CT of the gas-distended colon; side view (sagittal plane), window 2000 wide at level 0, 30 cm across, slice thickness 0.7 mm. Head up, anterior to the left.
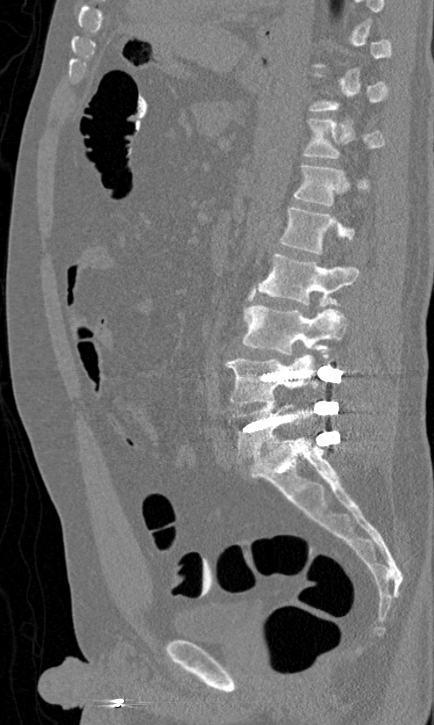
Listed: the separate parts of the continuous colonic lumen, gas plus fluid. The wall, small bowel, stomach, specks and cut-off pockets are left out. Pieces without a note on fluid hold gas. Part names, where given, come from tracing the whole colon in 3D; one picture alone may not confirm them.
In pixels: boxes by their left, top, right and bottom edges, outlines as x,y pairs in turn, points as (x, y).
Patient supine: fluid settles along the back wall.
The plane lies 2 cm left of the midline. The open lumen of the colon shows in 8 places.
| Part | Place | Width | Content |
| --- | --- | --- | --- |
| transverse colon | outline (111,71,129,75,137,94,147,104,138,130,123,136,129,142,124,146,131,150,125,155,124,167,131,174,131,186,121,197,112,196,114,189,104,186,102,173,87,156,87,152,93,150,85,144,90,136,84,135,80,128,83,117,93,118,85,109,90,107,104,75) | 3.6 cm | 5% of it is fluid, tagged bright, near 770 HU, up to 11 mm deep, fluid at (l=132, t=95, r=147, b=131) |
| sigmoid colon | (l=143, t=494, r=174, b=529) | 1.9 cm | gas |
| sigmoid colon | (l=153, t=527, r=174, b=548) | 1.1 cm | gas |
| sigmoid colon | (l=172, t=552, r=211, b=596) | 1.8 cm | fluid fills about 30%, tagged (760 HU), up to 9 mm deep, fluid at (l=199, t=557, r=211, b=594) |
| sigmoid colon | (l=217, t=545, r=254, b=592) | 2.1 cm | gas |
| rectosigmoid region | (l=252, t=536, r=306, b=574) | 2.6 cm | gas |
| rectum | (l=265, t=607, r=339, b=672) | 3.7 cm | gas |
| rectum near the sigmoid colon | (l=299, t=556, r=352, b=616) | 2.6 cm | gas |